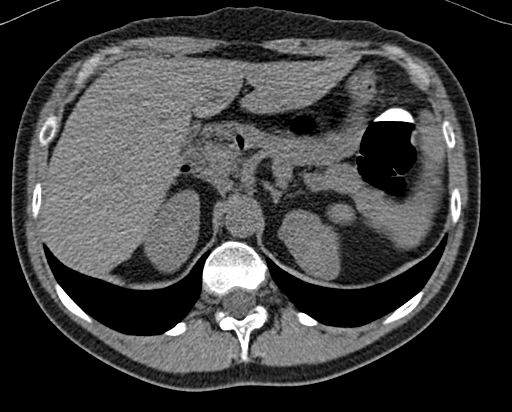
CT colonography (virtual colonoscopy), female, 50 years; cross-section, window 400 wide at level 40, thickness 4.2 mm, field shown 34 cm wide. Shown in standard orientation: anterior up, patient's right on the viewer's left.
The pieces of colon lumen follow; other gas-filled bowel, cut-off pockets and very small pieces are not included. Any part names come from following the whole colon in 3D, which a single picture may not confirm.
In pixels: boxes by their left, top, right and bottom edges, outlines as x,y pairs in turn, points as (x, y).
Patient prone (face down): fluid settles along the front wall.
The slice lies about 13 cm above the top of the iliac crests. The open lumen of the colon shows in one place.
| Part | Side | Place | Width | Content |
| --- | --- | --- | --- | --- |
| splenic flexure | on the patient's left | (l=359, t=109, r=413, b=189) | 3.0 cm | 15% of it is fluid, tagged bright, near 900 HU, up to 11 mm deep, fluid at (l=374, t=109, r=411, b=124) |